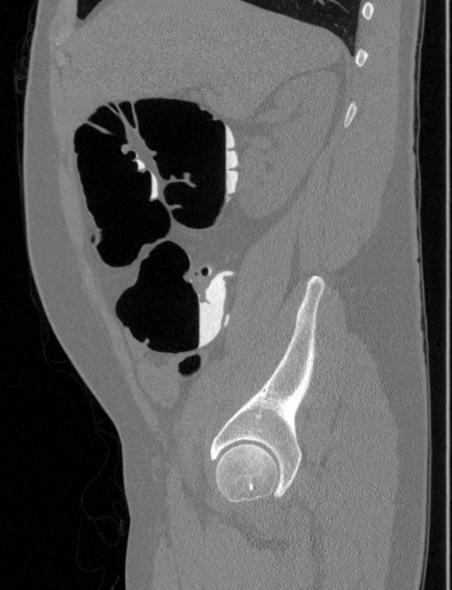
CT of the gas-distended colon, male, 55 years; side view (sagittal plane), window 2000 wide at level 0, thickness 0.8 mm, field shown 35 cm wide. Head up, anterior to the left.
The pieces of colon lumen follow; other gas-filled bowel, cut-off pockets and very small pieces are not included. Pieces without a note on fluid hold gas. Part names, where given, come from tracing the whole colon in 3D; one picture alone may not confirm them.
Pixels: a box is [left, top, right, bottom], an outline [x, y, x, y, ...], a point [x, y].
Position: supine (face up), as the fluid layers on the back side.
The plane lies 7 cm right of the midline. Colon lumen: 4 pieces.
1. Transverse colon near the right colic (hepatic) flexure: outline [103, 106, 123, 125, 126, 142, 119, 147, 121, 153, 134, 153, 132, 158, 144, 165, 136, 171, 155, 176, 157, 194, 148, 200, 158, 200, 169, 218, 167, 232, 142, 244, 135, 258, 122, 265, 108, 264, 98, 250, 103, 229, 88, 207, 75, 151, 75, 135, 82, 125, 113, 134, 90, 120]; 4.8 cm wide; under 5% fluid, tagged bright, near 750 HU, up to 7 mm deep, fluid at [132, 159, 144, 169] and [149, 175, 157, 198].
2. Cecum: outline [167, 241, 178, 245, 187, 257, 188, 267, 181, 276, 201, 296, 196, 300, 223, 304, 218, 333, 199, 348, 177, 352, 153, 349, 147, 336, 139, 340, 117, 314, 118, 301, 136, 284, 142, 261, 157, 245]; 5.2 cm wide; fluid fills about 15%, contrast-tagged, about 790 HU, up to 22 mm deep, fluid at [196, 301, 223, 348].
3. Right colic (hepatic) flexure: [120, 102, 134, 126]; 0.7 cm wide.
4. Right colic (hepatic) flexure running into the ascending colon: outline [149, 99, 192, 103, 211, 115, 211, 120, 230, 129, 237, 155, 237, 164, 232, 168, 237, 172, 237, 181, 228, 199, 222, 198, 209, 225, 192, 227, 178, 221, 172, 213, 183, 205, 167, 202, 166, 186, 179, 182, 192, 188, 197, 185, 187, 171, 181, 178, 160, 174, 154, 158, 158, 153, 140, 134, 135, 109, 138, 101]; 4.9 cm wide; fluid fills about 10%, tagged bright, near 690 HU, up to 12 mm deep, fluid at [223, 125, 237, 200].